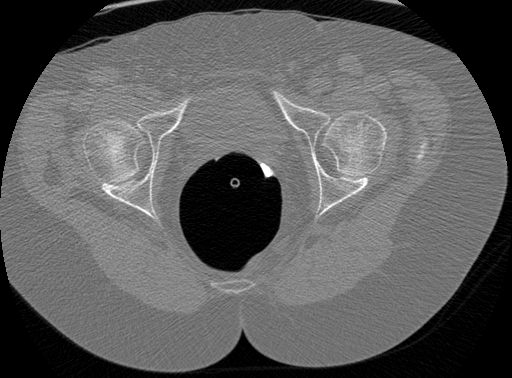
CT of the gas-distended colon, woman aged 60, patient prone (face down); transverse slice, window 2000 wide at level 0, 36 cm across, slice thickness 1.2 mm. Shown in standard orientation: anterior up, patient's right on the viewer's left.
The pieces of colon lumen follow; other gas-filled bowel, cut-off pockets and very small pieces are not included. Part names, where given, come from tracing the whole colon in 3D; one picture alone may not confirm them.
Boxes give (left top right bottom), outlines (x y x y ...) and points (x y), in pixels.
Height: about 13 cm below the iliac crests. The open lumen of the colon shows in one place.
| Part | Side | Place | Width | Content |
| --- | --- | --- | --- | --- |
| rectum | near the midline | (180 153 281 270) | 7.0 cm | a little fluid, tagged bright, near 1900 HU, up to 11 mm deep, fluid at (261 164 274 178) |